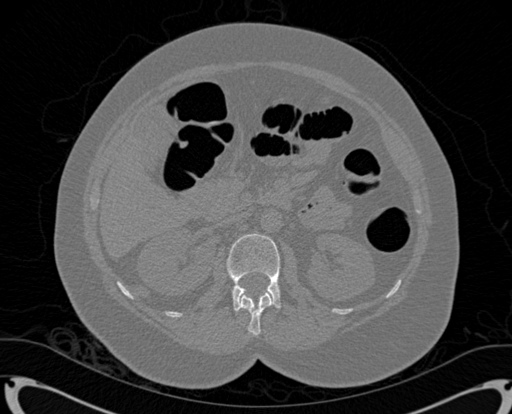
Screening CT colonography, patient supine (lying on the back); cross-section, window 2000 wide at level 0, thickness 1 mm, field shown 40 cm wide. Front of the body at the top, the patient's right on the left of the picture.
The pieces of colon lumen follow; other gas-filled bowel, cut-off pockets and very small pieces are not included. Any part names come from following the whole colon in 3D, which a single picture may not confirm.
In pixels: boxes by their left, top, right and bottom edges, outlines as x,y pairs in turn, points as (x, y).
The slice lies about 9 cm above the top of the iliac crests. Colon lumen: 6 pieces.
1. Right colic (hepatic) flexure running into the ascending colon, on the patient's right: outline (188,125,208,130,210,136,220,143,223,149,213,158,212,165,201,176,184,170,194,180,192,185,173,189,167,185,164,178,165,164,173,143,180,149,184,149,189,144,187,139,183,140,179,137,179,132); 2.5 cm wide; filled with gas.
2. Right colic (hepatic) flexure, on the patient's right: (l=167, t=83, r=226, b=121); 3.0 cm wide; filled with gas.
3. Right colic (hepatic) flexure, near the midline: outline (224,123,229,124,232,127,231,138,228,141,225,141,212,129,212,127,219,126); 1.2 cm wide; gas-filled, no fluid.
4. Transverse colon near the splenic flexure, on the patient's left: (l=344, t=149, r=379, b=174); 1.9 cm wide; gas only.
5. Splenic flexure running into the transverse colon, on the patient's left: (l=350, t=183, r=371, b=193); 0.8 cm wide; gas-filled, no fluid.
6. Descending colon near the splenic flexure, on the patient's left: (l=367, t=208, r=409, b=251); 2.9 cm wide; gas only.
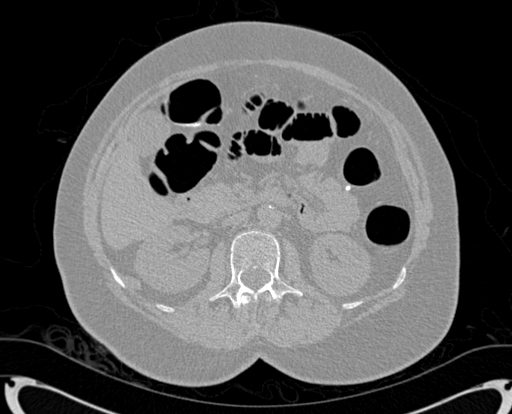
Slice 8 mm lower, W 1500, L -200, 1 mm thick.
Colon lumen: 5 pieces.
1. Ascending colon, on the patient's right: (l=150, t=174, r=166, b=194); 0.8 cm wide; filled with gas.
2. Ascending colon near the right colic (hepatic) flexure, on the patient's right: outline (201,132,213,133,218,138,217,146,200,138,197,140,205,149,216,155,215,160,193,186,185,191,174,191,167,176,156,164,158,152,162,150,165,156,169,153,165,144,173,135,181,134,188,145); 3.2 cm wide; gas only.
3. Right colic (hepatic) flexure, on the patient's right: (l=169, t=80, r=221, b=126); 2.7 cm wide; under 5% fluid, contrast-tagged, about 410 HU, up to 5 mm deep, fluid at (l=185, t=121, r=199, b=126).
4. Transverse colon near the splenic flexure, on the patient's left: (l=344, t=148, r=379, b=184); 2.5 cm wide; gas-filled, no fluid.
5. Descending colon near the splenic flexure, on the patient's left: (l=366, t=206, r=409, b=244); 3.0 cm wide; filled with gas.
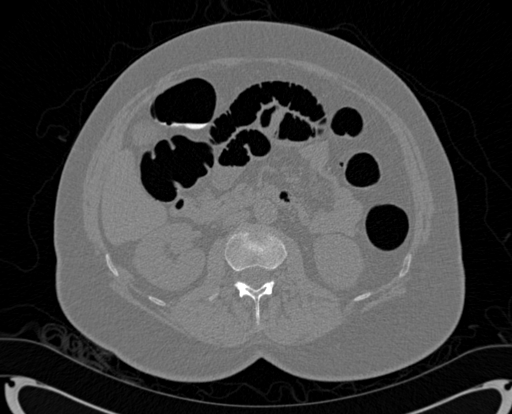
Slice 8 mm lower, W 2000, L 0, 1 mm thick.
The open lumen of the colon shows in 4 places.
1. Ascending colon near the right colic (hepatic) flexure, on the patient's right: outline (174,136,182,136,195,143,205,143,210,148,212,164,210,166,204,161,202,164,206,172,198,176,190,186,184,187,172,179,175,196,165,201,156,198,146,189,141,178,141,162,145,153,149,153,152,160,156,158,155,147,160,141,165,140,173,151,176,148,171,139); 2.8 cm wide; filled with gas.
2. Transverse colon near the right colic (hepatic) flexure, on the patient's right: (l=151, t=78, r=215, b=128); 3.6 cm wide; about 10% fluid, contrast-tagged, about 670 HU, up to 6 mm deep, fluid at (l=166, t=121, r=206, b=128).
3. Transverse colon, on the patient's left: (l=346, t=153, r=378, b=186); 2.4 cm wide; gas-filled, no fluid.
4. Descending colon, on the patient's left: (l=366, t=205, r=407, b=249); 3.2 cm wide; gas only.